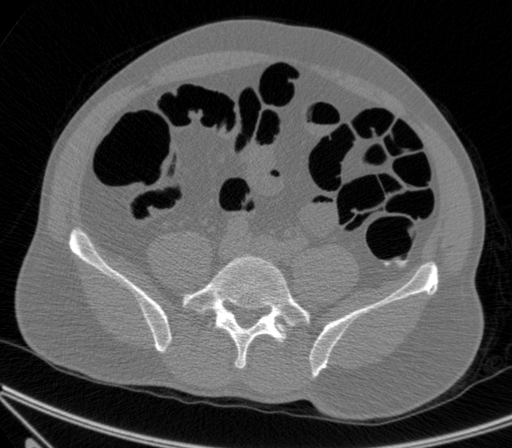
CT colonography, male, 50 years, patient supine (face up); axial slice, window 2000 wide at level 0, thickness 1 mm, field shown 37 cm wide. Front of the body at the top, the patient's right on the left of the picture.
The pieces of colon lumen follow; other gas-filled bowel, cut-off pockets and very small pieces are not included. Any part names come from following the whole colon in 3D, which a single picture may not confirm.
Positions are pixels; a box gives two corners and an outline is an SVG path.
Height: about 2 cm below the top of the iliac crests. The open lumen of the colon shows in 2 places.
1. Ascending colon near the cecum, on the patient's right: x1=94 y1=111 x2=169 y2=185; 4.3 cm wide; gas-filled, no fluid.
2. Sigmoid-descending junction, on the patient's left: x1=367 y1=217 x2=410 y2=258; 2.9 cm wide; no fluid.
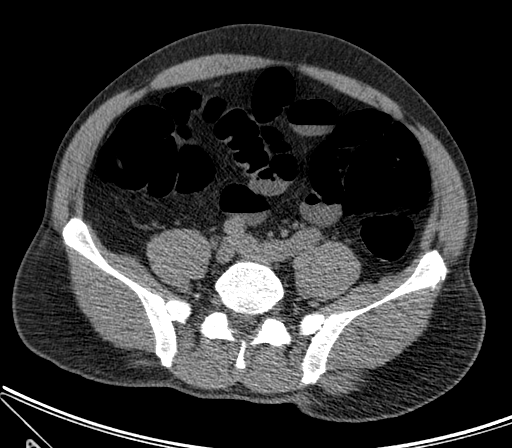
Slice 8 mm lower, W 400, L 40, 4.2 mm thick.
Colon lumen: 3 pieces.
1. Cecum-ascending junction, on the patient's right: outline M108 144L113 164L109 171V175H106L102 172L100 168V160Z; 1.0 cm wide; gas-filled, no fluid.
2. Cecum near the ascending colon, on the patient's right: outline M142 107L159 109L169 117L172 128L159 138L163 142L172 139L178 160L186 149H195L205 156L212 170L205 183L189 190L179 189L182 170L178 162L171 186L163 194L151 191L153 175L138 187L123 184L128 171L115 148L113 136L123 119Z; 3.3 cm wide; gas-filled, no fluid.
3. Sigmoid-descending junction, on the patient's left: x1=362 y1=216 x2=411 y2=257; 2.6 cm wide; filled with gas.
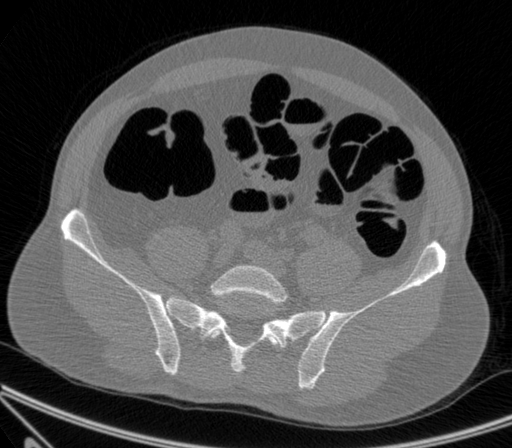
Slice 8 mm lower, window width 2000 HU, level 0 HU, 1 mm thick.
3 separate pieces of colon lumen.
1. Cecum near the ascending colon, on the patient's right: x1=104 y1=108 x2=214 y2=199; 4.2 cm wide; filled with gas.
2. Sigmoid-descending junction, on the patient's left: x1=357 y1=212 x2=404 y2=256; 2.1 cm wide; filled with gas.
3. Sigmoid-descending junction, on the patient's left: x1=362 y1=201 x2=381 y2=207; 0.5 cm wide; filled with gas.